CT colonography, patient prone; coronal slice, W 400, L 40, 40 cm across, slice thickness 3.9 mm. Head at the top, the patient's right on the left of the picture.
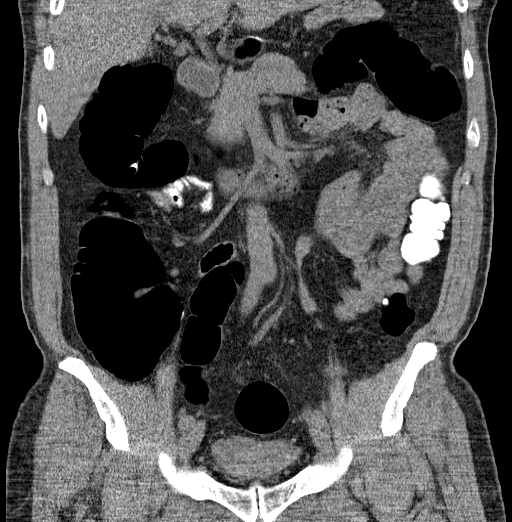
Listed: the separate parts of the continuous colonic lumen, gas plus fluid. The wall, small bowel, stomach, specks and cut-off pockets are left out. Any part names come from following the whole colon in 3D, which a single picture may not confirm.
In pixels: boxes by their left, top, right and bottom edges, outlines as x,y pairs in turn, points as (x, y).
9 separate pieces of colon lumen.
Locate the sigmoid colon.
On the patient's right, outline (220,267,226,270,235,292,220,321,213,322,219,333,218,346,206,362,189,362,184,359,181,350,189,318,205,319,192,311,191,299,201,281), 2.8 cm wide, gas only; on the patient's right, (l=188, t=384, r=205, b=400), 1.1 cm wide, gas only; sigmoid colon near the rectum, near the midline, (l=236, t=383, r=287, b=432), 3.7 cm wide, gas only; sigmoid colon near the descending colon, on the patient's left, outline (399,307,405,308,413,312,413,315,411,320,405,325,403,329,400,331,396,330,396,333,391,327,397,327,398,325,390,320,387,315,387,311), 1.4 cm wide, no fluid.
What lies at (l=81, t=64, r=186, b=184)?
Transverse colon near the right colic (hepatic) flexure, 4.3 cm wide, gas-filled, no fluid.
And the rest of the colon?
Ascending colon near the cecum, on the patient's right, (l=72, t=220, r=181, b=379), 5.2 cm wide, gas, with bright residue at its wall.
Transverse colon near the left colic (splenic) flexure, on the patient's left, outline (367,26,384,26,397,39,412,43,428,62,423,72,430,71,436,83,443,80,440,72,452,77,457,96,450,112,428,119,401,109,377,80,380,62,373,70,360,55,356,61,365,70,362,76,328,86,318,81,314,66,320,57,326,58,325,48,341,31), 3.5 cm wide, gas-filled, no fluid.
Descending colon, on the patient's left, (l=402, t=200, r=449, b=263), 2.4 cm wide, filled with fluid, tagged (720 HU).
Descending colon, on the patient's left, (l=421, t=178, r=436, b=196), 1.2 cm wide, fluid-filled, almost no gas, contrast-tagged, about 650 HU.